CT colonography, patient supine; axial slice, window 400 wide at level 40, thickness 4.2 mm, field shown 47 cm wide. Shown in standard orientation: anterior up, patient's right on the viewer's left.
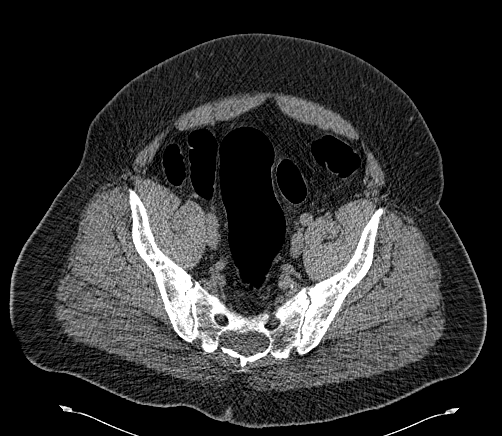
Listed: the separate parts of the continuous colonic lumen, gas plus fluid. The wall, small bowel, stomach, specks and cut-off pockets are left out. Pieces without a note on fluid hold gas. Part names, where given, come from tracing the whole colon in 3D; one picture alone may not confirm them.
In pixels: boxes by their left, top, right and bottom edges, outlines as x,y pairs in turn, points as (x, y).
Level: about 9 cm below the top of the iliac crests. The open lumen of the colon shows in 3 places.
1. Sigmoid colon near the rectum, near the midline: (l=220, t=129, r=284, b=284); 5.1 cm wide.
2. Sigmoid colon, on the patient's left: (l=278, t=163, r=305, b=202); 2.0 cm wide.
3. Sigmoid colon, on the patient's left: outline (325,137,331,137,348,147,351,150,350,156,352,159,356,155,358,165,346,175,343,175,341,170,333,170,330,167,329,161,325,158,321,160,322,163,317,158,313,145,319,140,321,144,323,143); 2.2 cm wide.
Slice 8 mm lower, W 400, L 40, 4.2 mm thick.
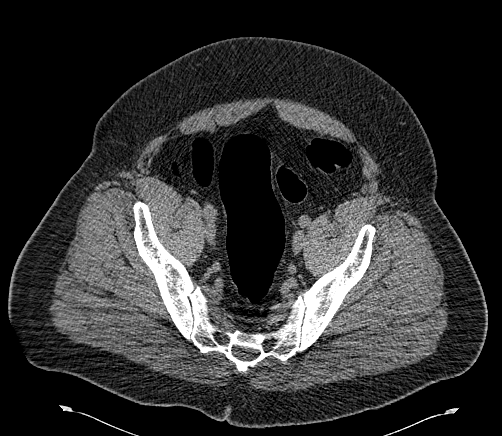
The open lumen of the colon shows in 3 places.
1. Stretch from the rectum to the sigmoid colon, near the midline: (l=219, t=136, r=284, b=299); 5.2 cm wide.
2. Sigmoid colon, on the patient's left: (l=277, t=170, r=304, b=200); 1.9 cm wide.
3. Sigmoid colon, on the patient's left: (l=308, t=139, r=348, b=171); 2.3 cm wide.
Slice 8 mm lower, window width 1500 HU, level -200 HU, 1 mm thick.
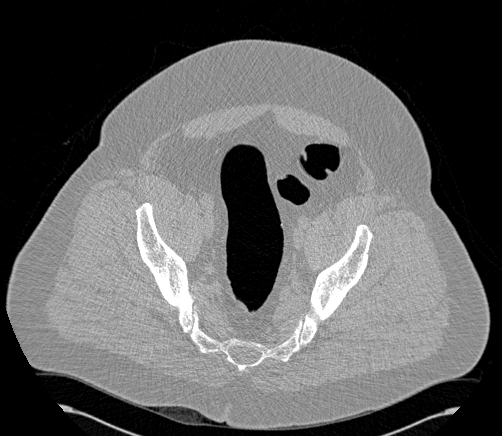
Colon lumen: 3 pieces.
1. Stretch from the rectum to the sigmoid colon, near the midline: (l=221, t=145, r=282, b=310); 5.2 cm wide.
2. Sigmoid colon, on the patient's left: outline (288,175,296,178,307,189,309,195,307,199,302,203,296,204,281,195,278,189,277,181,286,179); 2.0 cm wide.
3. Sigmoid colon, on the patient's left: (l=301, t=144, r=339, b=179); 2.3 cm wide.